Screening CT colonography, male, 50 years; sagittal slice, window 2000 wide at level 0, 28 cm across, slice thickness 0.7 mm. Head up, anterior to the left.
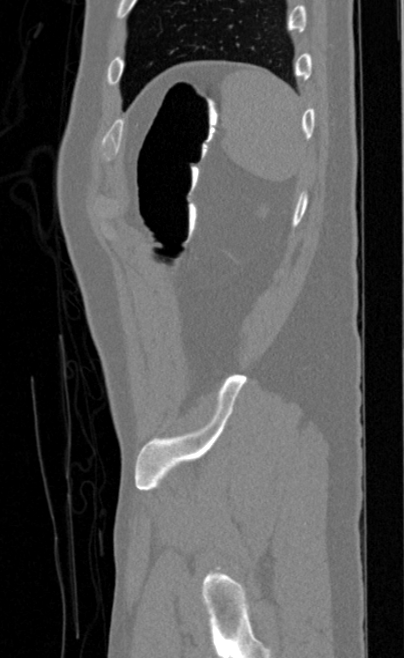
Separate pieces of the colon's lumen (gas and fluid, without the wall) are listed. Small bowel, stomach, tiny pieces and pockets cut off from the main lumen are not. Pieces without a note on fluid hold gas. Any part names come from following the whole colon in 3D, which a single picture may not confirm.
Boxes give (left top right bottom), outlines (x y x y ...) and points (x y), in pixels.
The fluid lies against the posterior wall of the bowel, so the patient is supine (face up).
The plane lies 12 cm left of the midline. The open lumen of the colon shows in one place.
Descending colon near the splenic flexure at outline (177 83 189 84 198 96 212 102 216 123 205 154 188 163 198 170 194 189 185 195 195 208 194 227 188 240 181 242 182 250 169 257 156 252 164 245 140 212 138 160 165 96): 4.0 cm wide, fluid fills about 10%, contrast-tagged, about 870 HU, fluid at (200 101 216 156), (187 165 198 193) and (184 198 195 241).